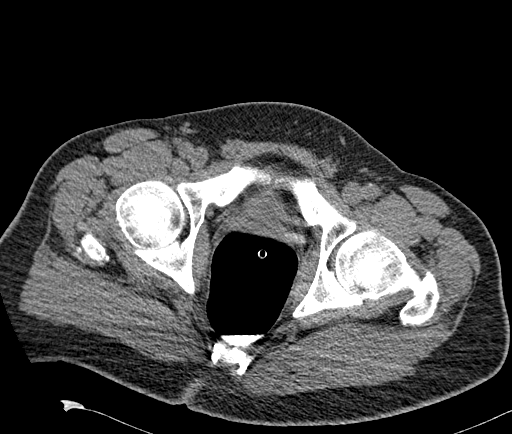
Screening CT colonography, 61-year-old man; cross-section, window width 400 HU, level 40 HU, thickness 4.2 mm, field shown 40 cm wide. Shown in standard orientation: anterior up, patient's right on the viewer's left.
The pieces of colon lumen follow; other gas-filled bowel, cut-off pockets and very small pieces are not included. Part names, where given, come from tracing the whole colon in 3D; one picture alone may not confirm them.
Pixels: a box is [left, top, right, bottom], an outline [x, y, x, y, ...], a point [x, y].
The fluid lies against the back wall of the bowel, so the patient is supine (lying on the back).
Height: about 15 cm below the iliac crests. One piece of colon lumen.
Rectum, near the midline, at [208, 234, 296, 343]: 6.1 cm wide, 5% of it is fluid, tagged bright, near 810 HU, up to 9 mm deep, fluid at [219, 332, 261, 343].